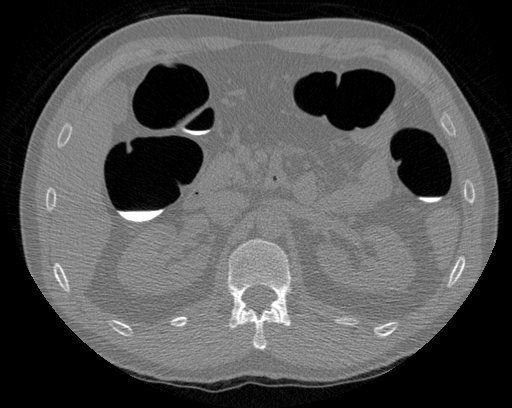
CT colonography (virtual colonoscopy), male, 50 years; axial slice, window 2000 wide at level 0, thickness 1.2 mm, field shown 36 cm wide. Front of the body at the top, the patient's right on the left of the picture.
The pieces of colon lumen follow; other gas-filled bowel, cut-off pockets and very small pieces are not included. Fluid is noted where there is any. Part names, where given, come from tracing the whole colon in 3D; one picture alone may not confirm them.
In pixels: boxes by their left, top, right and bottom edges, outlines as x,y pairs in turn, points as (x, y).
Position: supine, as the fluid layers on the back side.
Level: about 12 cm above the iliac crests. The open lumen of the colon shows in 5 places.
1. Hepatic flexure running into the ascending colon, on the patient's right: (l=105, t=136, r=202, b=221); 4.6 cm wide; 5% of it is fluid, tagged (1730 HU), up to 11 mm deep, fluid at (l=118, t=207, r=163, b=221).
2. Transverse colon, on the patient's right: (l=133, t=64, r=208, b=128); 3.8 cm wide.
3. Transverse colon running into the hepatic flexure, on the patient's right: outline (208,108,212,110,213,114,211,126,205,129,191,129,186,127,204,110); 1.1 cm wide; gas, with bright residue at its wall.
4. Transverse colon, on the patient's left: (l=294, t=70, r=394, b=129); 3.5 cm wide.
5. Descending colon, on the patient's left: (l=391, t=129, r=450, b=201); 3.4 cm wide; 5% of it is fluid, tagged (1090 HU), up to 5 mm deep, fluid at (l=419, t=195, r=441, b=201).